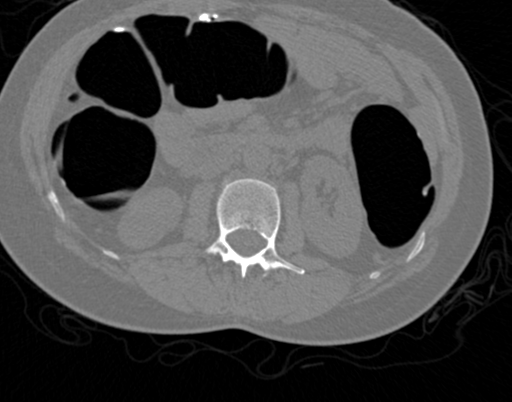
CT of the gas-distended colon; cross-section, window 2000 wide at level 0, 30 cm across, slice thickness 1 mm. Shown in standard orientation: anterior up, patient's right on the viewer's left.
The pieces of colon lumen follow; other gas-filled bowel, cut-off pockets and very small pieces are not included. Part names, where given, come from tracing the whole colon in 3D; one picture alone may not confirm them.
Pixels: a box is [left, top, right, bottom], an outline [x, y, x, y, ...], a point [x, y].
Patient prone (lying on the front): fluid settles along the front wall.
Level: about 8 cm above the top of the iliac crests. The open lumen of the colon shows in 5 places.
Ascending colon, on the patient's right, at [52, 107, 154, 197]: 4.6 cm wide, filled with gas. Transverse colon, on the patient's right, at outline [115, 27, 125, 28, 139, 45, 155, 78, 160, 102, 150, 116, 113, 106, 88, 93, 77, 80, 78, 66, 86, 52]: 3.7 cm wide, under 5% fluid, contrast-tagged, about 880 HU, up to 4 mm deep, fluid at [112, 27, 126, 32]. Ascending colon, on the patient's right, at [87, 201, 119, 209]: 0.4 cm wide, gas-filled, no fluid. Transverse colon, near the midline, at [135, 14, 286, 107]: 4.4 cm wide, under 5% fluid, tagged (600 HU), up to 5 mm deep, fluid at [196, 14, 232, 22]. Descending colon, on the patient's left, at [352, 105, 433, 246]: 4.1 cm wide, gas only.